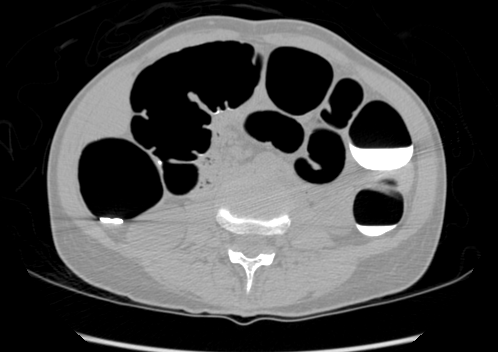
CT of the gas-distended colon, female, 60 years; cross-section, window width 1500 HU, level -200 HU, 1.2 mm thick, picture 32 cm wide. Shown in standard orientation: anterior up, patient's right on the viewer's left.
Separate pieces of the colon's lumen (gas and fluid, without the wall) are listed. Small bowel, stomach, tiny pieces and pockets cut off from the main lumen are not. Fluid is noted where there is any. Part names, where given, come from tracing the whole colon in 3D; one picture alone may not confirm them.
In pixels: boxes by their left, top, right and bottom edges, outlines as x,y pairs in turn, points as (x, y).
The fluid lies against the posterior wall of the bowel, so the patient is supine.
Level: about 4 cm above the iliac crests. Colon lumen: 5 pieces.
Ascending colon near the hepatic flexure, on the patient's right, at (l=79, t=139, r=162, b=223): 5.0 cm wide, a little fluid, tagged bright, near 2230 HU, up to 6 mm deep, fluid at (l=100, t=215, r=123, b=223). Transverse colon running into the hepatic flexure, on the patient's right, at outline (217,41,250,45,251,63,255,65,258,57,260,61,259,77,250,96,235,107,225,99,224,108,217,105,213,111,195,92,186,93,191,102,209,115,209,123,201,127,210,131,210,138,204,152,190,151,196,156,194,159,166,160,196,168,194,185,184,193,174,193,166,185,163,161,153,153,157,148,146,148,133,135,133,117,148,120,149,116,145,108,133,110,131,91,138,75,163,57): 3.8 cm wide. Transverse colon, on the patient's left, at (l=266, t=47, r=332, b=114): 4.0 cm wide. Transverse colon, on the patient's left, at (l=350, t=101, r=411, b=169): 3.6 cm wide, 35% of it is fluid, contrast-tagged, about 1720 HU, up to 17 mm deep, fluid at (l=351, t=144, r=411, b=169). Descending colon, on the patient's left, at (l=354, t=190, r=402, b=235): 2.6 cm wide, fluid fills about 20%, tagged bright, near 1410 HU, up to 8 mm deep, fluid at (l=357, t=223, r=394, b=235).
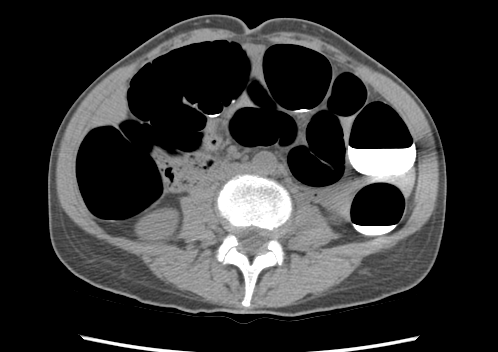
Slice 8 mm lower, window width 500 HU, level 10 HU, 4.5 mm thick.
The open lumen of the colon shows in 6 places.
Ascending colon near the hepatic flexure, on the patient's right, at (l=77, t=128, r=161, b=218): 4.7 cm wide. Ascending colon near the cecum, on the patient's right, at (l=122, t=123, r=147, b=148): 0.9 cm wide. Transverse colon near the hepatic flexure, on the patient's right, at outline (220,41,225,41,229,49,233,43,239,46,245,56,247,69,241,89,235,96,230,92,226,104,220,99,221,109,215,113,205,112,197,100,192,102,182,94,180,103,204,119,200,129,185,131,198,134,197,142,181,149,156,140,148,127,155,127,153,117,142,119,130,107,128,93,133,78,146,65,153,67,155,60,175,50): 3.8 cm wide. Transverse colon, on the patient's left, at (l=264, t=45, r=330, b=109): 3.9 cm wide. Transverse colon, on the patient's left, at (l=350, t=103, r=412, b=174): 3.9 cm wide, fluid fills about 45%, contrast-tagged, about 1590 HU, up to 19 mm deep, fluid at (l=350, t=145, r=412, b=174). Descending colon, on the patient's left, at (l=352, t=184, r=403, b=234): 3.1 cm wide, about 15% fluid, tagged bright, near 1370 HU, up to 8 mm deep, fluid at (l=355, t=223, r=394, b=234).
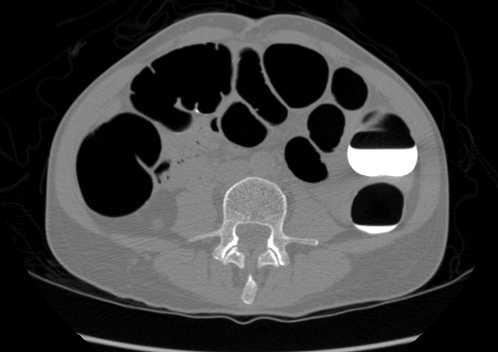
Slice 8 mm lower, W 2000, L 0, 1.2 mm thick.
The open lumen of the colon shows in 5 places.
Ascending colon near the cecum, on the patient's right, at (l=77, t=113, r=160, b=216): 4.1 cm wide. Transverse colon near the hepatic flexure, on the patient's right, at (l=131, t=43, r=231, b=130): 3.6 cm wide. Transverse colon, on the patient's left, at (l=264, t=44, r=327, b=107): 3.6 cm wide. Transverse colon, on the patient's left, at (l=350, t=115, r=415, b=176): 3.0 cm wide, 60% of it is fluid, contrast-tagged, about 1640 HU, up to 21 mm deep, fluid at (l=350, t=145, r=415, b=176). Descending colon, on the patient's left, at (l=352, t=184, r=402, b=233): 3.1 cm wide, about 15% fluid, tagged (1330 HU), up to 7 mm deep, fluid at (l=356, t=223, r=396, b=233).